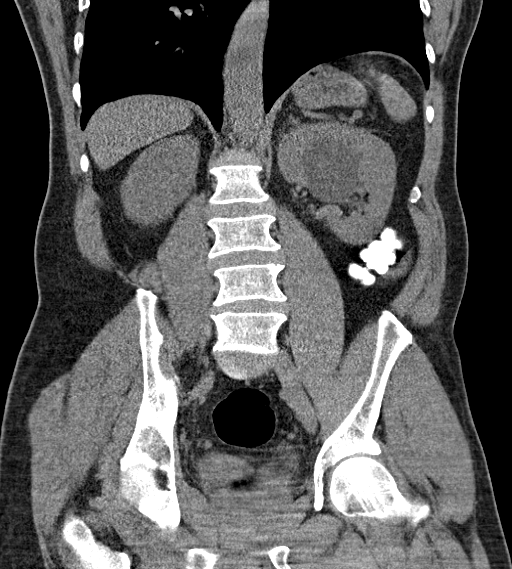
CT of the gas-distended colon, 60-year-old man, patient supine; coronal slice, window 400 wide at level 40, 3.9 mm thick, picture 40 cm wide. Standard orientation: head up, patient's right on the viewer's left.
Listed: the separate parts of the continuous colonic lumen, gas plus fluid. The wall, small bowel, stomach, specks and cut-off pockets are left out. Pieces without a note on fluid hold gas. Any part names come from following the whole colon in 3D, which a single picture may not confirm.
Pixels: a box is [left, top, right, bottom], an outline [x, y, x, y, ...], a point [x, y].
Colon lumen: 3 pieces.
1. Loop of colon, near the midline: [214, 390, 273, 445]; 3.8 cm wide.
2. Loop of colon, on the patient's left: [350, 264, 373, 282]; 0.8 cm wide; filled with fluid, contrast-tagged, about 670 HU.
3. Loop of colon, on the patient's left: outline [385, 231, 391, 231, 393, 233, 393, 237, 398, 243, 398, 246, 394, 247, 392, 250, 395, 256, 394, 260, 387, 265, 384, 272, 379, 272, 369, 266, 361, 256, 361, 253, 368, 249, 372, 243, 379, 242, 381, 235]; 2.0 cm wide; fluid-filled, almost no gas, tagged (1340 HU).